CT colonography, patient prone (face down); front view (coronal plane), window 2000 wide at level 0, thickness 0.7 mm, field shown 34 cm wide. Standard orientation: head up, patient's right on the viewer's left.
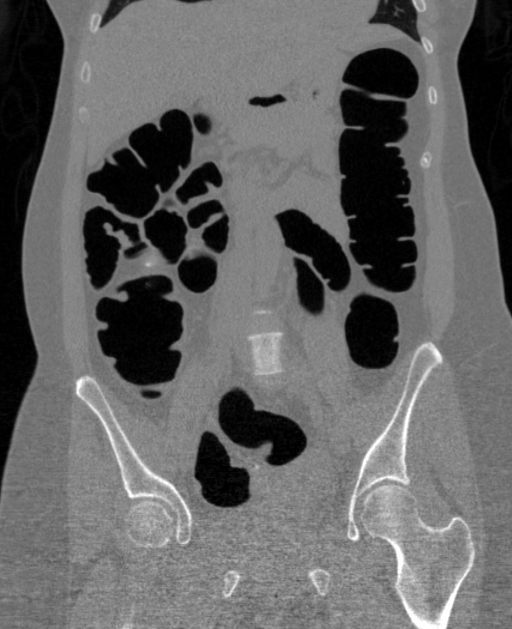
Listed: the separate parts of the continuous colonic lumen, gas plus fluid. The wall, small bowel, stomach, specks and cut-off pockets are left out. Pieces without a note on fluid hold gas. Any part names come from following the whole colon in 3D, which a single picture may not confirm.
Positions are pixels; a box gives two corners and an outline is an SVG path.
Colon lumen: 7 pieces.
1. Transverse colon near the right colic (hepatic) flexure, on the patient's right: outline M172 110L182 111L190 123L189 160L184 167L177 165L178 174L165 191L158 182L154 185L157 199L151 209L143 216H133L118 210L102 193L91 191L89 176L98 173L106 163L117 165L114 155L119 151H130L146 168L130 143L131 134L148 123L160 132L162 117Z; 3.1 cm wide.
2. Cecum near the ascending colon, on the patient's right: x1=97 y1=276 x2=181 y2=384; 4.3 cm wide.
3. Transverse colon, on the patient's right: x1=194 y1=116 x2=208 y2=132; 0.7 cm wide.
4. Sigmoid colon near the rectum, near the midline: outline M237 391L246 395L254 411L281 416L297 425L305 437L301 451L282 464H272L268 460L273 448L271 440H262L257 446H246L231 439L221 426L220 404L225 395Z; 2.4 cm wide.
5. Transverse colon near the left colic (splenic) flexure, on the patient's left: x1=339 y1=90 x2=416 y2=290; 3.7 cm wide.
6. Left colic (splenic) flexure, on the patient's left: x1=343 y1=49 x2=417 y2=97; 2.9 cm wide.
7. Descending colon near the sigmoid colon, on the patient's left: x1=345 y1=296 x2=397 y2=367; 3.3 cm wide.